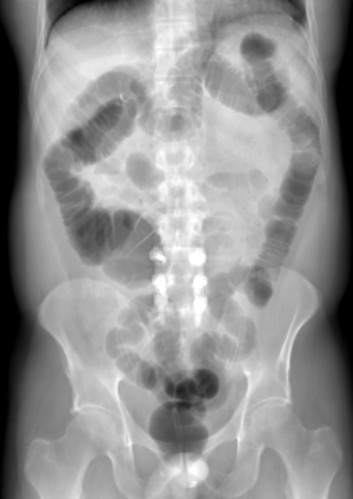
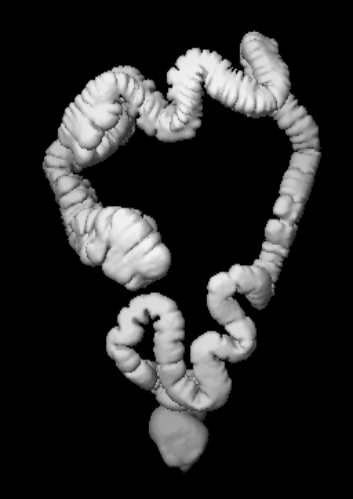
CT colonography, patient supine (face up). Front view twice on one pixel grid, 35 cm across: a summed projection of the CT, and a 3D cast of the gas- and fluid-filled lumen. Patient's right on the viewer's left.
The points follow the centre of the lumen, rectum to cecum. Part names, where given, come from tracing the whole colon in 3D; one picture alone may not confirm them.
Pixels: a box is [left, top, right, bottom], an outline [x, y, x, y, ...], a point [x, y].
Rectum: [178, 463] -> [163, 428] -> [188, 411] -> [188, 394].
Rectosigmoid region: [188, 394] -> [188, 382] -> [207, 385].
Sigmoid colon: [207, 385] -> [176, 399] -> [155, 374] -> [142, 377] -> [121, 355] -> [130, 330] -> [154, 304] -> [172, 334] -> [169, 369] -> [190, 398] -> [217, 388] -> [205, 353] -> [239, 350] -> [234, 318] -> [220, 289] -> [235, 278].
Sigmoid-descending junction: [235, 278] -> [259, 290] -> [266, 282] -> [270, 263].
Descending colon: [270, 263] -> [283, 230] -> [296, 196] -> [304, 171] -> [305, 142] -> [293, 117] -> [266, 87] -> [255, 60].
Left colic (splenic) flexure: [255, 60] -> [259, 46] -> [272, 79].
Transverse colon: [272, 79] -> [256, 101] -> [223, 81] -> [193, 71] -> [188, 108] -> [168, 124] -> [139, 95] -> [108, 89] -> [86, 122] -> [86, 152] -> [103, 135].
Hepatic flexure: [103, 135] -> [121, 116] -> [103, 134].
Ascending colon: [103, 134] -> [71, 151] -> [64, 185] -> [83, 218] -> [97, 237].
Upper cecum or lowest ascending colon: [97, 237] -> [126, 238].
Cecum: [126, 238] -> [140, 260].
Length along the centre, lowest rectum to cecum: 192 cm. Lumen volume: 1,450 mL gas, 80 mL fluid. Widest in the cecum, 3.7 cm. Above the iliac crests, the splenic flexure rises 22 cm and the hepatic flexure 15 cm.